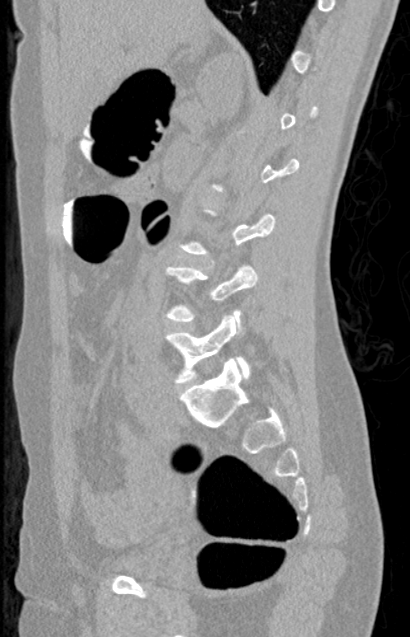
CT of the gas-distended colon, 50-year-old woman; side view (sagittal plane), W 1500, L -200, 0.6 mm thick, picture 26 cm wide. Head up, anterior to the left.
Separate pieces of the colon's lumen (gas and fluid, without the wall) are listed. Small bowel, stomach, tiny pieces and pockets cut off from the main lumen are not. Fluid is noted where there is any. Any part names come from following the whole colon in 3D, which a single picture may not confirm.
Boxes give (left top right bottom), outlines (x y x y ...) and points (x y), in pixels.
Patient prone: fluid settles along the anterior wall.
The plane lies 3 cm right of the midline. 5 separate pieces of colon lumen.
1. Transverse colon: (62 195 128 262); 3.7 cm wide; fluid fills about 15%, tagged (790 HU), up to 9 mm deep, fluid at (62 198 76 246).
2. Transverse colon near the hepatic flexure: outline (145 70 159 70 174 86 168 122 165 126 155 118 154 130 161 134 159 139 150 141 153 148 146 159 128 155 127 159 136 163 137 168 119 176 90 162 80 149 80 141 90 111 104 106 125 80); 3.7 cm wide; about 5% fluid, contrast-tagged, about 470 HU, up to 10 mm deep, fluid at (80 117 95 162).
3. Sigmoid colon: (172 445 200 472); 1.5 cm wide.
4. Rectosigmoid region: (190 456 297 541); 4.5 cm wide; a little fluid, near 110 HU, up to 6 mm deep, fluid at (190 486 198 506).
5. Rectum near the sigmoid colon: (198 543 284 588); 2.8 cm wide.